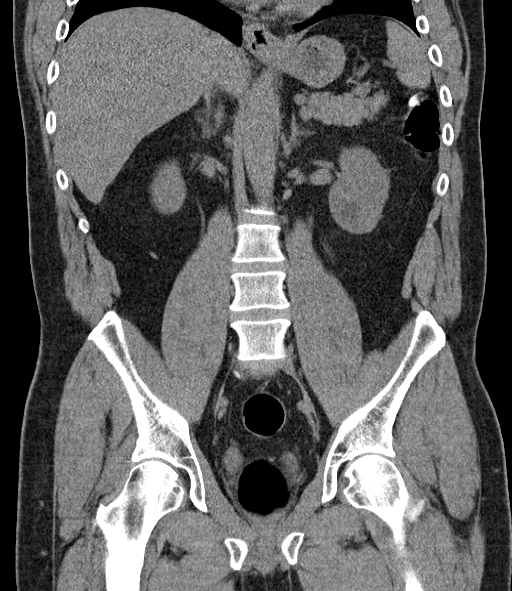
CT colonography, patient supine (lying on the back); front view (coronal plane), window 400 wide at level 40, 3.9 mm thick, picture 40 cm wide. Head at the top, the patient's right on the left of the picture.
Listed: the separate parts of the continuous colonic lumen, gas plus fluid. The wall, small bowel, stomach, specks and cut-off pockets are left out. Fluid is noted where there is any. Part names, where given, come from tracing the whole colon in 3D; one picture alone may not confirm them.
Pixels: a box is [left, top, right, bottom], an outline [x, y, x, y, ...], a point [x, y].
3 separate pieces of colon lumen.
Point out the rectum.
Near the midline, [241, 465, 282, 507], 2.7 cm wide.
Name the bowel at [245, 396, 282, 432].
Upper rectum or lowest sigmoid colon, 2.7 cm wide.
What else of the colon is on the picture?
Descending colon, on the patient's left, [406, 101, 437, 150], 2.1 cm wide.